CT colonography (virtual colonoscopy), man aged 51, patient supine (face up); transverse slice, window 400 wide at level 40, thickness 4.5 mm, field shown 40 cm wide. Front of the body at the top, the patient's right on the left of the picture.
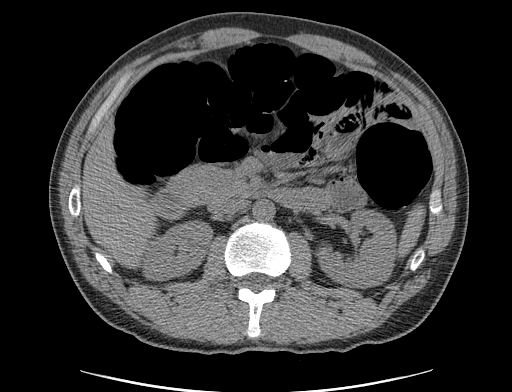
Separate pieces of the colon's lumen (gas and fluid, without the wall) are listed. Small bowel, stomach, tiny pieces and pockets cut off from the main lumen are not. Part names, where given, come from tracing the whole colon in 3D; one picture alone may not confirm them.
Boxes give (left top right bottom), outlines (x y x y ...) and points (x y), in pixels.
Level: about 9 cm above the top of the iliac crests. The open lumen of the colon shows in 4 places.
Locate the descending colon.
On the patient's left, (357 124 430 207), 5.6 cm wide, gas only.
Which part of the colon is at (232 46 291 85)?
Transverse colon running into the hepatic flexure, 3.0 cm wide, gas only.
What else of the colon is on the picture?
Ascending colon near the hepatic flexure, on the patient's right, (115 64 208 174), 5.3 cm wide, gas only.
Ascending colon, on the patient's right, outline (122 165 127 165 129 167 141 170 152 176 153 179 149 181 144 181 133 178 124 172 121 166), 0.8 cm wide, no fluid.